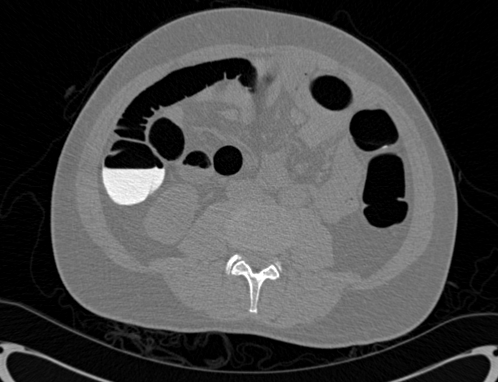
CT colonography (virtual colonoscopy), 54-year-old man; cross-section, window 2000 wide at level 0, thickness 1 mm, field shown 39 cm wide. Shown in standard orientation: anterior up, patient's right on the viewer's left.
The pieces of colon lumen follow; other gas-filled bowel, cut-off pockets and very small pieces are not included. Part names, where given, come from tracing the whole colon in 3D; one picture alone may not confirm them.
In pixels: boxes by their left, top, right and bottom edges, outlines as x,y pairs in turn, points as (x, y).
Position: supine (face up), as the fluid layers on the posterior side.
The slice lies about 3 cm above the iliac crests. Colon lumen: 4 pieces.
1. Colonic loop, on the patient's right: (l=104, t=140, r=163, b=205); 4.1 cm wide; 65% of it is fluid, contrast-tagged, about 850 HU, up to 32 mm deep, fluid at (l=104, t=165, r=163, b=205).
2. Colonic loop, on the patient's left: (l=312, t=76, r=350, b=109); 2.4 cm wide; gas-filled, no fluid.
3. Colonic loop, on the patient's left: (l=350, t=110, r=397, b=150); 2.9 cm wide; no fluid.
4. Colonic loop, on the patient's left: (l=363, t=154, r=406, b=226); 2.9 cm wide; gas only.